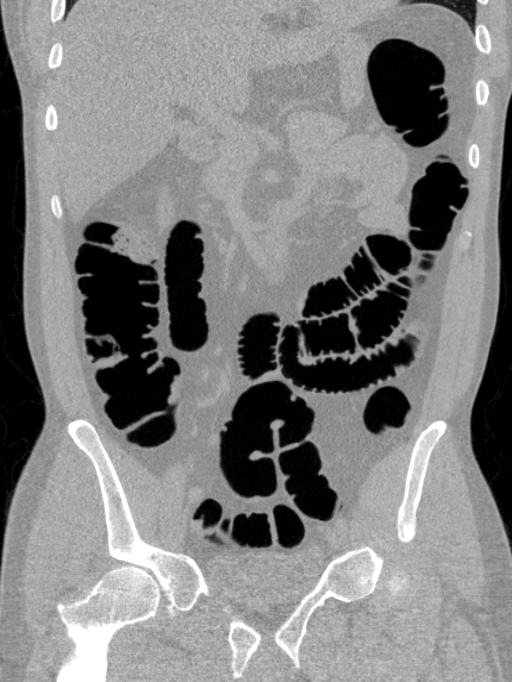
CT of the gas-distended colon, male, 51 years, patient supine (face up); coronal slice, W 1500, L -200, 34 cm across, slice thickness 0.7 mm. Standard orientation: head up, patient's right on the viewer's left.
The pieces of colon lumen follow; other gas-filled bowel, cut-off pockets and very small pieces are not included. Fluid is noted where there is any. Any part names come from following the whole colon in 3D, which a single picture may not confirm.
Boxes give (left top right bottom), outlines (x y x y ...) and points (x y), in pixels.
The open lumen of the colon shows in 9 places.
1. Ascending colon, on the patient's right: outline (84 244 154 270 153 280 137 281 140 286 158 287 155 303 140 302 144 307 156 308 157 323 147 323 149 330 140 336 151 338 155 347 139 356 145 359 156 353 156 360 145 370 148 375 165 366 164 358 173 359 179 370 168 386 167 406 143 414 123 427 116 426 106 412 111 395 99 385 96 376 99 370 113 368 129 355 120 350 111 333 94 335 86 330 88 319 83 306 88 296 79 287 79 280 94 274 76 270 79 249); 3.6 cm wide.
2. Ascending colon, on the patient's right: (84 223 116 243); 1.3 cm wide.
3. Ascending colon, on the patient's right: (86 339 112 357); 0.8 cm wide.
4. Cecum-ascending junction, on the patient's right: outline (170 412 174 427 169 437 164 441 152 445 141 445 129 439 128 437 130 434 141 426 154 418 166 415); 1.6 cm wide.
5. Sigmoid colon, near the midline: outline (275 381 289 390 291 402 301 399 310 409 310 429 299 441 280 445 280 428 285 420 271 420 268 426 272 450 254 449 247 458 252 462 270 459 275 488 266 495 240 494 221 464 221 434 228 430 226 424 233 419 242 394 258 384); 2.7 cm wide.
6. Sigmoid colon, on the patient's left: outline (308 442 312 444 318 457 319 468 316 474 325 478 327 487 335 494 330 516 326 519 309 516 301 510 294 500 297 494 290 493 286 488 290 475 283 472 280 464 281 453); 2.4 cm wide.
7. Junction of the sigmoid and descending colon, on the patient's left: (364 387 409 432); 2.4 cm wide.
8. Descending colon running into the splenic flexure, on the patient's left: (368 39 446 145); 4.2 cm wide.
9. Descending colon, on the patient's left: (410 162 467 249); 2.6 cm wide.